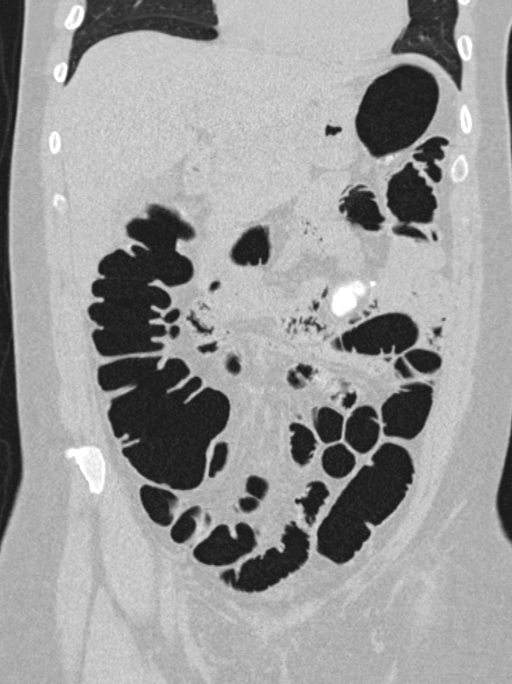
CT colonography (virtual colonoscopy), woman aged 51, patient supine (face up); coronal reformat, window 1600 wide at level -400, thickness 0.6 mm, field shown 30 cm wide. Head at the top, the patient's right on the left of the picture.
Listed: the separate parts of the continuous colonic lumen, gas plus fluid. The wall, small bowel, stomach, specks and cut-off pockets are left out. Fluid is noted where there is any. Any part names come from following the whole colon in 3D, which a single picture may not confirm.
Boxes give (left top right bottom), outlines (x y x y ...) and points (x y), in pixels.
Colon lumen: 5 pieces.
1. Ascending colon near the cecum, on the patient's right: outline (155 206 168 210 191 229 189 237 177 237 174 243 175 252 190 262 191 275 182 283 166 284 155 278 146 284 162 289 170 300 165 308 154 303 149 306 159 316 149 318 147 323 164 326 163 335 149 337 152 343 162 344 160 349 102 354 93 333 104 326 89 313 92 304 105 301 102 295 93 293 95 281 106 278 99 265 117 250 134 258 133 246 150 249 131 237 127 227 129 221 148 220); 2.8 cm wide.
2. Cecum near the ascending colon, on the patient's right: outline (159 356 156 370 162 370 169 359 181 360 188 370 166 393 181 389 197 377 199 387 189 393 183 404 206 388 218 390 228 401 225 424 209 440 201 480 192 488 172 488 167 482 156 482 140 473 123 452 140 438 128 440 127 432 116 436 109 417 112 400 137 385 104 389 99 383 102 366 122 359); 4.0 cm wide.
3. Sigmoid colon near the descending colon, on the patient's left: outline (384 444 400 446 407 453 413 471 411 481 405 483 402 499 385 518 375 525 363 522 369 534 352 556 335 561 318 551 319 527 358 472 364 466 374 465 373 456); 3.0 cm wide.
4. Transverse colon, on the patient's left: outline (349 283 357 283 360 287 364 289 364 291 362 294 357 296 356 303 353 308 348 312 337 316 336 314 332 313 331 309 333 295 337 288 343 287 344 285); 1.4 cm wide; about 85% fluid, tagged bright, near 580 HU, fluid at (331 288 364 316).
5. Splenic flexure running into the transverse colon, on the patient's left: (356 66 437 156); 4.0 cm wide.